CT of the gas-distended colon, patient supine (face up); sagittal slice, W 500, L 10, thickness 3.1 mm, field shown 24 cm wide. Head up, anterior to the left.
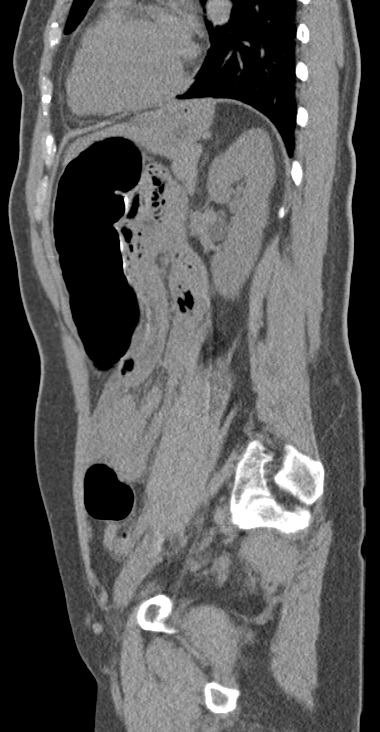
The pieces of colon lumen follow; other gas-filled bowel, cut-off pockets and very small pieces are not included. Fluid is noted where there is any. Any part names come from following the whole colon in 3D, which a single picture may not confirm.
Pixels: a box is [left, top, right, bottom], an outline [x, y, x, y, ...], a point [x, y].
The plane lies 5 cm left of the midline. 2 separate pieces of colon lumen.
1. Transverse colon near the left colic (splenic) flexure: [55, 139, 139, 361]; 3.9 cm wide; a trace of fluid.
2. Sigmoid colon near the descending colon: [85, 466, 132, 519]; 2.5 cm wide.